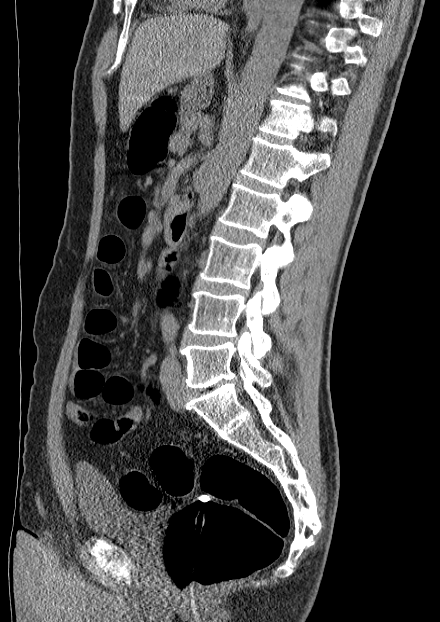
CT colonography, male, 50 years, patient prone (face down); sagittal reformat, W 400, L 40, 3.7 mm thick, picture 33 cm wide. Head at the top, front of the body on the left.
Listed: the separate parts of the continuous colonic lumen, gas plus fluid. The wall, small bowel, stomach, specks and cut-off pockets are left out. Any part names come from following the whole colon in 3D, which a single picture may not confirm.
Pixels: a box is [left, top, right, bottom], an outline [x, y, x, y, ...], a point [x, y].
The plane lies 1 cm left of the midline. The open lumen of the colon shows in 8 places.
1. Sigmoid colon: outline [133, 472, 140, 474, 151, 491, 153, 492, 156, 490, 160, 495, 155, 506, 146, 509, 138, 508, 128, 500, 127, 495, 126, 498, 123, 494, 127, 476]; 1.8 cm wide; filled with gas.
2. Transverse colon: outline [151, 108, 164, 115, 173, 116, 174, 125, 166, 139, 165, 155, 158, 157, 142, 173, 135, 173, 128, 162, 129, 156, 133, 156, 135, 153, 131, 147, 132, 133, 143, 113]; 2.6 cm wide; gas only.
3. Sigmoid colon: [151, 446, 191, 494]; 2.4 cm wide; no fluid.
4. Transverse colon: [156, 100, 173, 108]; 0.6 cm wide; no fluid.
5. Rectum: outline [196, 502, 196, 511, 192, 516, 190, 560, 187, 566, 189, 581, 178, 585, 170, 571, 172, 569, 168, 567, 166, 554, 170, 529, 177, 514]; 1.7 cm wide; no fluid.
6. Rectum: [195, 503, 281, 582]; 4.7 cm wide; gas-filled, no fluid.
7. Colon: [196, 504, 205, 538]; 0.3 cm wide; no fluid.
8. Rectum near the sigmoid colon: outline [214, 456, 226, 457, 251, 469, 275, 487, 288, 524, 284, 535, 243, 505, 238, 496, 223, 498, 202, 486, 204, 466]; 2.9 cm wide; no fluid.